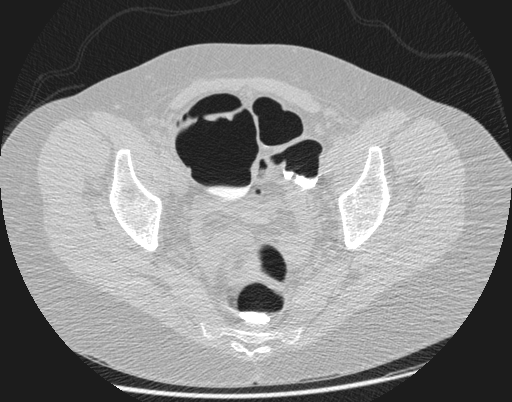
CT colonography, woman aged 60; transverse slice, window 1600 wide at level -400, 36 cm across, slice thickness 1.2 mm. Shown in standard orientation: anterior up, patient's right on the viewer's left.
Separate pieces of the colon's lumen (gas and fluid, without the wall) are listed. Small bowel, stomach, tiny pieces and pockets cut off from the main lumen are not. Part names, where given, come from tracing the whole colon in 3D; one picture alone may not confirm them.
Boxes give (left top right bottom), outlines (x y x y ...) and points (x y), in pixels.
Position: supine (face up), as the fluid layers on the posterior side.
The slice lies about 10 cm below the iliac crests. Colon lumen: 5 pieces.
Cecum, on the patient's right, at (176 94 257 199): 4.5 cm wide, fluid fills about 10%, contrast-tagged, about 360 HU, up to 11 mm deep, fluid at (202 184 248 199). Rectosigmoid region, near the midline, at (238 284 282 323): 2.6 cm wide, fluid fills about 30%, contrast-tagged, about 1570 HU, up to 11 mm deep, fluid at (238 309 279 323). Sigmoid colon, near the midline, at (253 97 302 144): 2.4 cm wide, no fluid. Rectosigmoid region, near the midline, at outline (270 247 279 254 282 259 281 261 284 264 284 274 282 276 283 278 280 280 275 276 272 276 263 266 264 261 262 260 262 257 264 254 261 252 264 249): 1.3 cm wide, gas-filled, no fluid. Sigmoid colon, on the patient's left, at outline (306 140 315 141 321 148 317 154 316 181 307 188 302 187 294 179 284 176 284 169 291 166 286 166 287 160 285 158 276 163 272 157): 2.1 cm wide, fluid fills about 25%, tagged (1510 HU), up to 14 mm deep, fluid at (284 169 316 188).
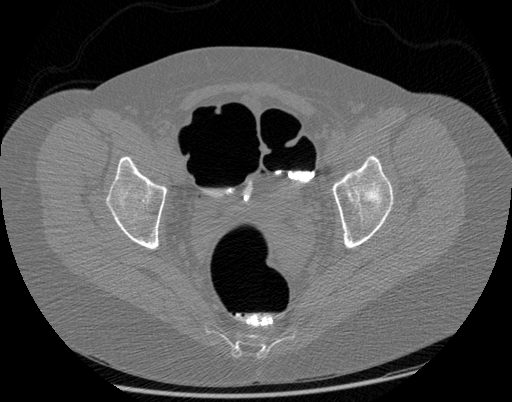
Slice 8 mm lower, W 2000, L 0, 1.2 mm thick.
Colon lumen: 3 pieces.
Cecum, on the patient's right, at (179 103 259 196): 4.8 cm wide, about 5% fluid, tagged bright, near 290 HU, up to 8 mm deep, fluid at (197 185 236 196). Rectum, near the midline, at (211 227 288 325): 4.3 cm wide, 10% of it is fluid, contrast-tagged, about 760 HU, up to 11 mm deep, fluid at (230 310 284 325). Sigmoid colon, near the midline, at (261 109 315 182): 2.4 cm wide, about 15% fluid, tagged (1670 HU), up to 11 mm deep, fluid at (274 168 314 182).
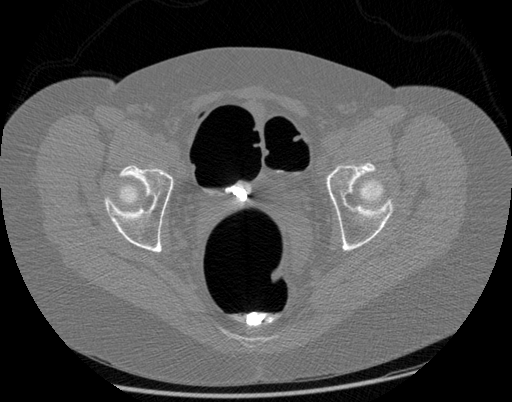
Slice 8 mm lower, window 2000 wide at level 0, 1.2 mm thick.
3 separate pieces of colon lumen.
Cecum, near the midline, at (190 105 260 203): 4.2 cm wide, 10% of it is fluid, tagged (780 HU), fluid at (200 179 249 203). Rectum, near the midline, at (204 210 286 326): 5.0 cm wide, about 10% fluid, contrast-tagged, about 920 HU, up to 13 mm deep, fluid at (226 309 281 326). Sigmoid colon, near the midline, at (265 117 308 173): 2.1 cm wide, gas only.